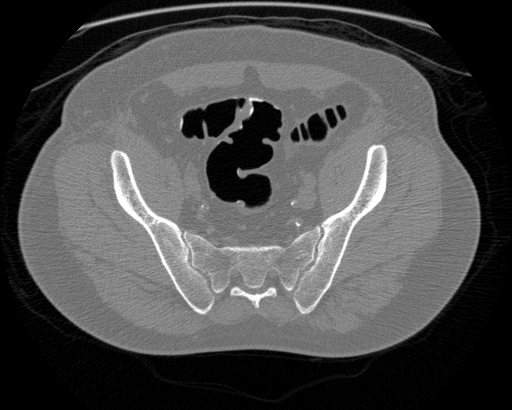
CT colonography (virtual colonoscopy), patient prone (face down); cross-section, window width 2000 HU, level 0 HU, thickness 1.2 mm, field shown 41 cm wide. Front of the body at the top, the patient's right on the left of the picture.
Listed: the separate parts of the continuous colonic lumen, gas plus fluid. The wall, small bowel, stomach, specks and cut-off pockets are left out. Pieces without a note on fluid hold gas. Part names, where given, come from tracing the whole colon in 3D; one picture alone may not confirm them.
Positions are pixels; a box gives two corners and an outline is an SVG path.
Level: about 7 cm below the iliac crests. 4 separate pieces of colon lumen.
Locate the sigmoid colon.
On the patient's right, outline M240 99L244 100L241 106L238 103L235 105L232 121L216 136L209 135L207 123L204 119L201 121L203 137H198L195 134L186 136L182 131L184 116L188 112L198 109L204 111L211 104L227 100L238 101Z, 2.1 cm wide, gas-filled; some tagged residue lies along the wall; sigmoid colon near the rectum, near the midline, outline M253 102H265L279 110L280 125L276 128L278 139L266 136L261 139L264 145L271 147V157L257 167L242 169L238 166L235 170L240 179L253 174L268 179L270 192L266 200L249 205L240 198L225 200L216 194L210 187L207 162L221 142H234L229 135L243 128V121L254 112Z, 2.6 cm wide, gas-filled; some tagged residue lies along the wall; on the patient's left, x1=308 y1=114 x2=326 y2=139, 1.3 cm wide; on the patient's left, x1=326 y1=109 x2=336 y2=126, 0.6 cm wide.
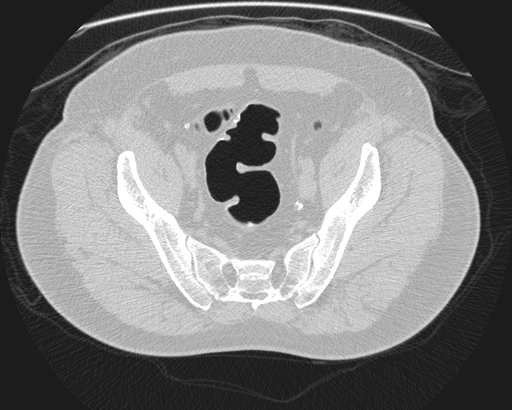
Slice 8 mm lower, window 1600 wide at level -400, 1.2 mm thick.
2 separate pieces of colon lumen.
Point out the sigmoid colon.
On the patient's right, x1=205 y1=112 x2=220 y2=130, 1.2 cm wide; sigmoid colon near the rectum, near the midline, outline M249 105H261L278 113L274 118L276 131L260 134L263 141L273 143L272 157L257 165L235 163L239 174L268 172L277 186V206L258 222L234 217L229 208L239 203L237 194L222 201L215 199L206 170L208 155L218 142L231 139L226 132L237 127Z, 3.2 cm wide, gas-filled; some tagged residue lies along the wall.
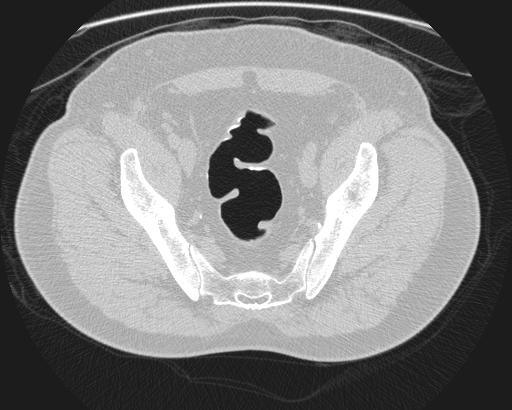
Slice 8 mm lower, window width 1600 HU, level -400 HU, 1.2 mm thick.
Colon lumen: one piece.
1. Sigmoid colon near the rectum, near the midline: outline M249 112L268 121L266 126L255 130L269 139L271 151L261 161H244L234 156L233 165L239 170L269 171L277 181L281 199L274 215L257 223V230L263 232L245 239L231 230L221 212L222 204L236 198L239 189L233 187L220 197L214 196L209 169L212 155L221 143L233 137L230 131L238 128Z; 3.3 cm wide; gas-filled; some tagged residue lies along the wall.